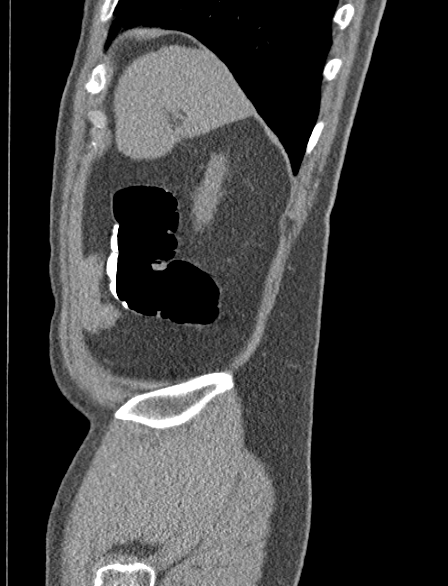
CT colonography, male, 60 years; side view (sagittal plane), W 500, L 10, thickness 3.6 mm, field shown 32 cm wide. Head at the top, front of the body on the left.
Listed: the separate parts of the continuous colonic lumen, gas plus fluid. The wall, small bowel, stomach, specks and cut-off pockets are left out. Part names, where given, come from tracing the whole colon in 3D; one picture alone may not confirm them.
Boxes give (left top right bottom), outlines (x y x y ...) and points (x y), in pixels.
Position: prone, as the fluid layers on the anterior side.
The plane lies 11 cm left of the midline. One piece of colon lumen.
1. Loop of colon: outline (139 187 168 193 175 200 174 230 164 230 175 240 174 247 164 249 172 251 172 255 152 258 150 271 161 273 170 264 182 262 205 274 217 290 216 299 209 304 214 305 214 313 208 321 178 321 164 317 162 309 144 313 113 294 107 260 113 252 114 228 122 222 115 215 115 196); 3.8 cm wide; about 5% fluid, tagged bright, near 990 HU, up to 10 mm deep, fluid at (107 225 120 296).